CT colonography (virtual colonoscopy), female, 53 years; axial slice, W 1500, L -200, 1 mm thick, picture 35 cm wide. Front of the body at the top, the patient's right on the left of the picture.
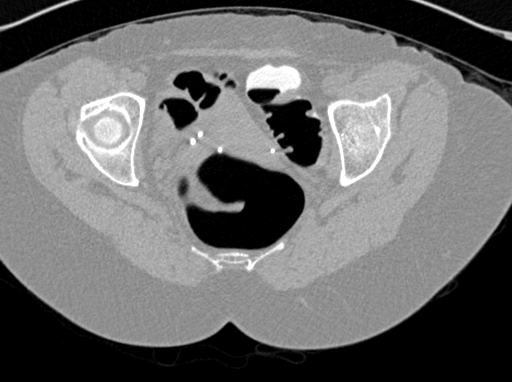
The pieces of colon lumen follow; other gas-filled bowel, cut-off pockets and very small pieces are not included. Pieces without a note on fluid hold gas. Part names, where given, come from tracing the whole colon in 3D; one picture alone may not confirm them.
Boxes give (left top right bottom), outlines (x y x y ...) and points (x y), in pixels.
Patient prone (face down): fluid settles along the front wall.
The slice lies about 12 cm below the top of the iliac crests. The open lumen of the colon shows in 3 places.
1. Rectum near the sigmoid colon, near the midline: (187 155 303 248); 3.9 cm wide.
2. Sigmoid colon, near the midline: (248 66 281 102); 2.1 cm wide; fluid fills about 70%, contrast-tagged, about 530 HU, up to 17 mm deep, fluid at (248 66 281 90).
3. Sigmoid colon, near the midline: outline (299 100 310 104 304 115 319 121 317 136 320 137 320 147 314 162 307 165 299 164 286 154 292 153 294 148 290 144 281 146 278 140 282 139 285 133 281 131 274 135 274 129 267 122 273 113 263 107 283 106); 2.2 cm wide.
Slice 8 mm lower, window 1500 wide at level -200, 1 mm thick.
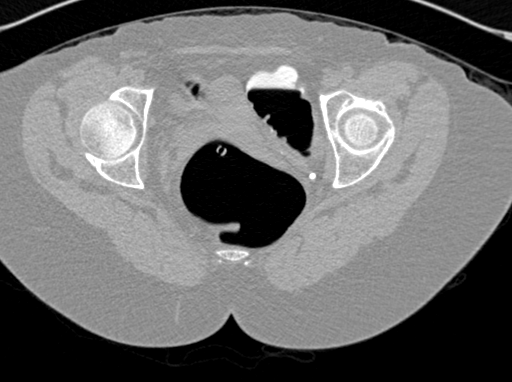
The open lumen of the colon shows in 2 places.
1. Rectum, near the midline: outline (213 142 231 145 289 175 302 187 305 200 300 212 270 243 254 247 225 242 220 235 237 233 241 227 238 221 208 221 189 210 184 202 184 170 197 151); 5.2 cm wide.
2. Sigmoid colon, near the midline: outline (281 67 293 69 294 84 302 90 299 97 310 106 311 135 303 151 307 154 293 147 286 135 278 135 277 130 267 122 271 114 259 115 248 98 247 83 253 75 272 73); 2.9 cm wide; 30% of it is fluid, contrast-tagged, about 490 HU, up to 18 mm deep, fluid at (247 67 302 92).
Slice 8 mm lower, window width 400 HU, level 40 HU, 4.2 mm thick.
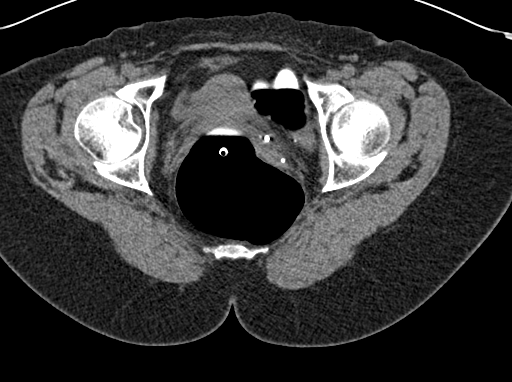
Colon lumen: 2 pieces.
1. Rectum, near the midline: (177 130 302 242); 6.1 cm wide; a little fluid, contrast-tagged, about 280 HU, up to 6 mm deep, fluid at (207 130 240 138).
2. Sigmoid colon, near the midline: outline (282 72 289 72 293 75 301 96 300 120 295 124 279 115 274 116 271 112 261 110 257 105 258 97 254 94 256 92 255 85 270 85); 2.5 cm wide; fluid fills about 30%, tagged (520 HU), up to 14 mm deep, fluid at (254 72 299 91).